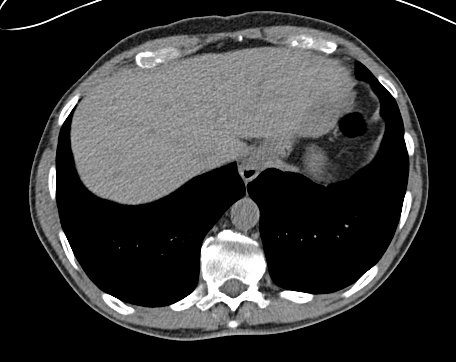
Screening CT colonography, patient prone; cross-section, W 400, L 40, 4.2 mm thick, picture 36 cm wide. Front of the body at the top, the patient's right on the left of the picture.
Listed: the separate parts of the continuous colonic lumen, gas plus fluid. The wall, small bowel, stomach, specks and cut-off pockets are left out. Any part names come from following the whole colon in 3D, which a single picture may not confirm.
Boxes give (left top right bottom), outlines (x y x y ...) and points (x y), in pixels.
Level: about 17 cm above the iliac crests. One piece of colon lumen.
1. Splenic flexure, on the patient's left: (344 119 359 132); 1.1 cm wide; no fluid.